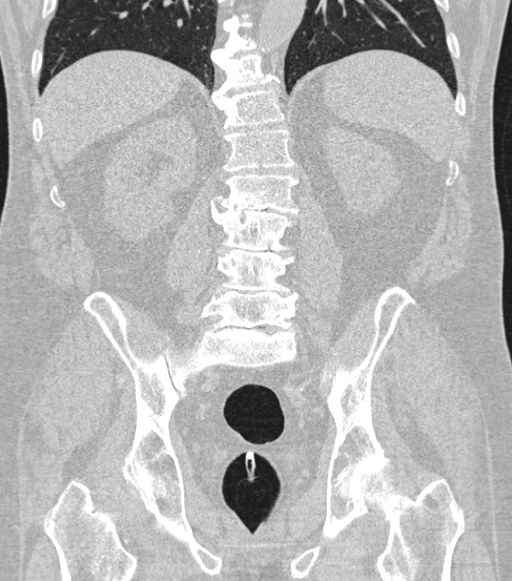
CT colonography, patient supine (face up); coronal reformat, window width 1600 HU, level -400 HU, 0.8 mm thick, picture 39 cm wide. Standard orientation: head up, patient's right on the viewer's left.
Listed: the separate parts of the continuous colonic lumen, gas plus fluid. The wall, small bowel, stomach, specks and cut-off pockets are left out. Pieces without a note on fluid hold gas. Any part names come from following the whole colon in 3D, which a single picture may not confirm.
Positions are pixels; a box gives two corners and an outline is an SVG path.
Colon lumen: 2 pieces.
1. Rectum, near the midline: outline M242 454H245V479L248 482H253L258 477L255 475L256 454L271 466L279 484L270 509L253 532L227 503L223 493L227 469Z; 2.9 cm wide.
2. Upper rectum or lowest sigmoid colon, near the midline: x1=224 y1=385 x2=283 y2=442; 3.9 cm wide.